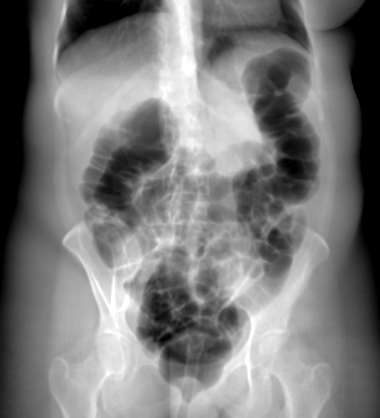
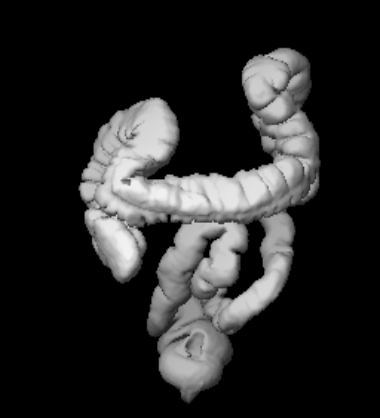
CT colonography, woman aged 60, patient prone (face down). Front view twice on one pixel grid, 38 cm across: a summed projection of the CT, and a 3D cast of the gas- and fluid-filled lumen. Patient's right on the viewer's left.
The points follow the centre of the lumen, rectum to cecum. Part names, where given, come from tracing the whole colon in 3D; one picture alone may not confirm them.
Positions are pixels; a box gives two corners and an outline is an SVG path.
Rectum: (x=189, y=393) to (x=211, y=367) to (x=214, y=342) to (x=201, y=348).
Upper rectum or lowest sigmoid colon: (x=201, y=348) to (x=186, y=318) to (x=163, y=307).
Sigmoid colon: (x=163, y=307) to (x=177, y=281) to (x=189, y=252) to (x=213, y=225) to (x=232, y=242) to (x=219, y=275) to (x=203, y=288) to (x=211, y=298) to (x=227, y=319) to (x=235, y=313) to (x=265, y=292) to (x=275, y=278).
Junction of the sigmoid and descending colon: (x=275, y=278) to (x=275, y=262) to (x=278, y=231) to (x=271, y=217).
Descending colon: (x=271, y=217) to (x=272, y=187) to (x=303, y=191) to (x=295, y=163) to (x=280, y=130) to (x=276, y=100) to (x=287, y=84).
Left colic (splenic) flexure: (x=287, y=84) to (x=268, y=69) to (x=263, y=92).
Transverse colon: (x=263, y=92) to (x=281, y=118) to (x=302, y=150) to (x=291, y=181) to (x=259, y=191) to (x=222, y=201) to (x=183, y=197) to (x=145, y=201) to (x=120, y=183) to (x=146, y=155) to (x=153, y=148).
Hepatic flexure: (x=153, y=148) to (x=148, y=125) to (x=132, y=143).
Ascending colon: (x=132, y=143) to (x=110, y=174) to (x=107, y=193).
Cecum-ascending junction: (x=107, y=193) to (x=112, y=225).
Cecum: (x=112, y=225) to (x=121, y=248).
Length along the centre, lowest rectum to cecum: 159 cm. It holds 1,640 mL of gas and 70 mL of fluid. Most fluid lies in the transverse colon (20 mL). The lumen is widest in the descending colon (3.6 cm). The splenic flexure is 15 cm and the hepatic flexure 9 cm above the iliac crests.